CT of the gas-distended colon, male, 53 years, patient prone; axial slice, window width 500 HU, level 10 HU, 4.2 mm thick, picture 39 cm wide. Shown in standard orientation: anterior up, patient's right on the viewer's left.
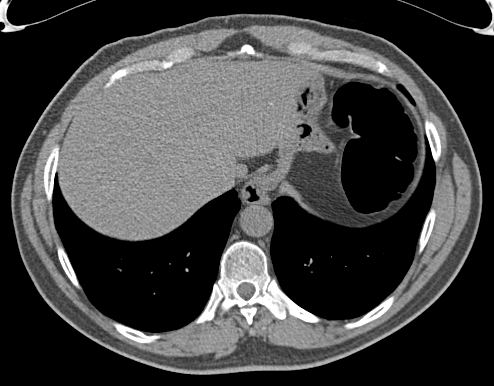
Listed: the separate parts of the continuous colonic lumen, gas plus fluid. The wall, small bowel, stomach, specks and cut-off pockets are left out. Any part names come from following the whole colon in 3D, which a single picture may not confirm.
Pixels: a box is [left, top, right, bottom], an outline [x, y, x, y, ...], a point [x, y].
The slice lies about 22 cm above the top of the iliac crests. Colon lumen: one piece.
1. Splenic flexure, on the patient's left: [333, 83, 415, 212]; 4.5 cm wide; filled with gas.